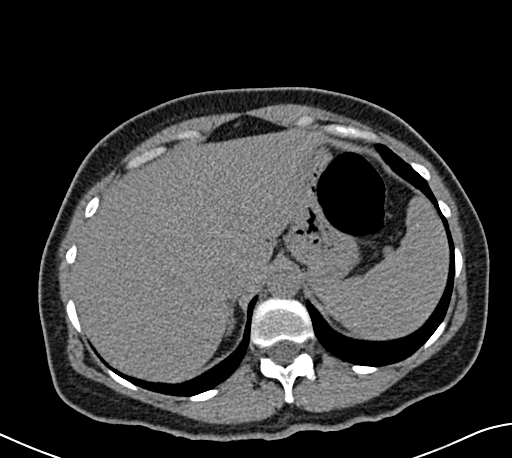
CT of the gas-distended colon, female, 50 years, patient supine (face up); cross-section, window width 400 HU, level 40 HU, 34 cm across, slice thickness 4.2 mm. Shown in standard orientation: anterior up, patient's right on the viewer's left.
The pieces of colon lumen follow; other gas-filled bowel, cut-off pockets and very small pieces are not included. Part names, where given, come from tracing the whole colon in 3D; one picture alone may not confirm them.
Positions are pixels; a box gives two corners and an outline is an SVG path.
Level: about 16 cm above the top of the iliac crests. One piece of colon lumen.
1. Left colic (splenic) flexure, on the patient's left: x1=320 y1=155 x2=383 y2=232; 4.1 cm wide; gas-filled, no fluid.